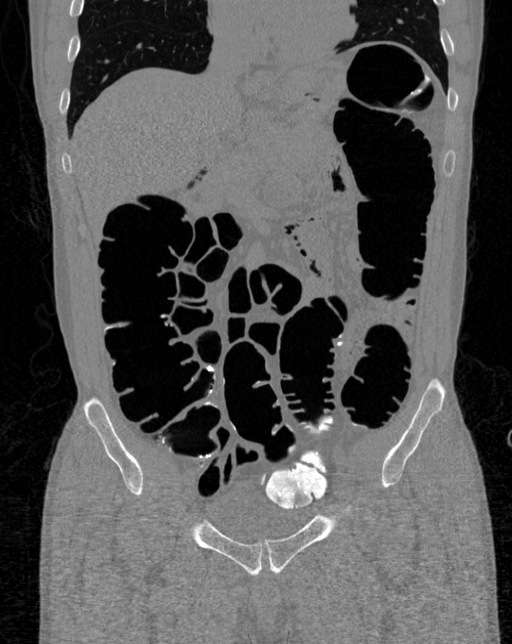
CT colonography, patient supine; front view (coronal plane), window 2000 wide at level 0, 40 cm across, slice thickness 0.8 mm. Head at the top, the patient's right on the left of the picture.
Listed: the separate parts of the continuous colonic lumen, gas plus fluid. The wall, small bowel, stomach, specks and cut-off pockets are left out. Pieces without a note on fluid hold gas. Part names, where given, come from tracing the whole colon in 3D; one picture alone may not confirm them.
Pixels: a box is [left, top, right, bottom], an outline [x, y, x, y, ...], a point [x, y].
10 separate pieces of colon lumen.
Ascending colon near the cecum, on the patient's right, at outline [144, 196, 181, 206, 180, 220, 192, 230, 183, 254, 167, 246, 177, 263, 161, 265, 156, 273, 174, 275, 175, 294, 166, 298, 173, 301, 171, 309, 158, 316, 177, 335, 167, 344, 191, 348, 181, 366, 198, 363, 182, 389, 206, 367, 213, 369, 211, 392, 205, 390, 150, 432, 141, 426, 159, 414, 127, 418, 120, 397, 135, 389, 114, 386, 117, 360, 105, 336, 132, 323, 105, 322, 105, 269, 98, 262, 102, 241, 115, 240, 103, 233, 108, 215, 125, 204, 150, 210, 139, 201]: 4.4 cm wide, gas, with bright residue at its wall. Cecum, on the patient's right, at outline [206, 402, 212, 403, 209, 405, 219, 413, 218, 421, 206, 435, 215, 445, 208, 453, 211, 455, 209, 457, 191, 458, 192, 455, 175, 452, 172, 446, 156, 440, 159, 433, 185, 419, 193, 407, 198, 410]: 2.8 cm wide, under 5% fluid, contrast-tagged, about 430 HU, fluid at [190, 454, 211, 458]. Sigmoid colon, near the midline, at outline [242, 342, 251, 344, 262, 356, 264, 370, 269, 375, 269, 379, 258, 379, 251, 387, 269, 385, 276, 398, 271, 406, 273, 409, 279, 406, 281, 420, 273, 424, 270, 434, 274, 436, 284, 426, 293, 437, 286, 447, 286, 455, 275, 461, 267, 458, 264, 444, 240, 435, 229, 416, 224, 363, 231, 348]: 3.4 cm wide, gas-filled; some tagged residue lies along the wall. Sigmoid colon, on the patient's left, at outline [308, 452, 316, 452, 324, 467, 324, 472, 315, 468, 326, 481, 323, 494, 307, 504, 305, 504, 307, 500, 303, 501, 301, 509, 284, 508, 267, 495, 267, 483, 274, 472, 291, 471, 296, 468, 296, 463, 314, 468, 312, 463, 301, 460]: 3.0 cm wide, fluid-filled, almost no gas, tagged bright, near 900 HU. Sigmoid colon, on the patient's left, at outline [317, 298, 342, 325, 330, 338, 333, 360, 326, 368, 332, 375, 321, 378, 333, 396, 323, 401, 333, 408, 323, 406, 326, 415, 316, 417, 332, 422, 319, 432, 305, 427, 318, 430, 320, 422, 302, 423, 295, 415, 306, 411, 303, 406, 290, 408, 302, 400, 287, 399, 296, 393, 284, 393, 281, 381, 294, 378, 280, 367, 287, 321, 313, 307]: 3.8 cm wide, under 5% fluid, contrast-tagged, about 770 HU, fluid at [313, 418, 332, 422]. Sigmoid colon, on the patient's left, at [330, 297, 346, 319]: 0.7 cm wide. Descending colon, on the patient's left, at outline [343, 99, 369, 110, 397, 115, 394, 126, 402, 119, 409, 120, 413, 126, 410, 130, 420, 131, 430, 147, 426, 156, 433, 171, 433, 196, 425, 216, 425, 231, 419, 233, 424, 235, 425, 247, 422, 258, 412, 258, 421, 264, 421, 272, 412, 274, 418, 278, 417, 285, 406, 287, 392, 298, 388, 294, 372, 295, 362, 283, 363, 270, 376, 267, 365, 261, 360, 252, 358, 204, 371, 199, 358, 187, 343, 150, 346, 141, 339, 141, 334, 131, 336, 113, 346, 108, 339, 104]: 5.8 cm wide. Sigmoid-descending junction, on the patient's left, at outline [380, 325, 393, 328, 404, 343, 409, 368, 404, 365, 402, 369, 409, 373, 409, 378, 404, 380, 407, 389, 403, 398, 391, 396, 398, 406, 396, 411, 386, 411, 387, 420, 382, 420, 382, 425, 370, 427, 352, 420, 348, 411, 355, 412, 355, 407, 344, 405, 341, 394, 350, 377, 364, 383, 364, 379, 355, 374, 355, 369, 361, 358, 369, 355, 365, 352, 372, 346, 365, 342, 368, 332]: 3.2 cm wide. Left colic (splenic) flexure, on the patient's left, at [347, 45, 423, 107]: 4.4 cm wide. Left colic (splenic) flexure, on the patient's left, at outline [430, 85, 432, 87, 433, 92, 429, 102, 423, 108, 420, 109, 419, 107, 418, 108, 418, 105, 411, 103, 414, 101, 413, 99, 415, 97, 422, 93]: 1.0 cm wide, gas, with bright residue at its wall.